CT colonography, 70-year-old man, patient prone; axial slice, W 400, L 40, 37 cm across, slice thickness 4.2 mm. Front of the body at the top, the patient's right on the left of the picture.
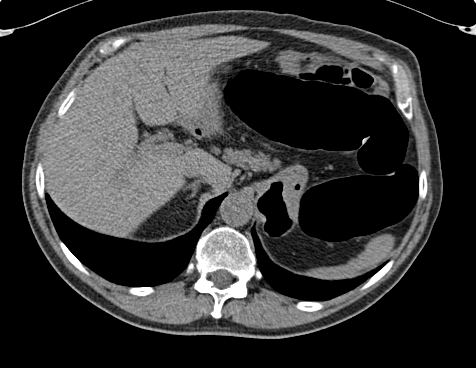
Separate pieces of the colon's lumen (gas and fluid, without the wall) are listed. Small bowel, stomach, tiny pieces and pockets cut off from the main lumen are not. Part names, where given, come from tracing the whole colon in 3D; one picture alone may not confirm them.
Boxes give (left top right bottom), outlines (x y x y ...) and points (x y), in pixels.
Level: about 16 cm above the top of the iliac crests. 2 separate pieces of colon lumen.
1. Loop of colon, on the patient's left: outline (245 73 344 87 388 101 406 131 400 161 386 172 365 169 359 152 372 137 370 133 360 139 358 146 349 149 303 147 266 135 232 105 235 82); 5.1 cm wide; gas-filled, no fluid.
2. Loop of colon, on the patient's left: (301 167 417 239); 4.5 cm wide; no fluid.